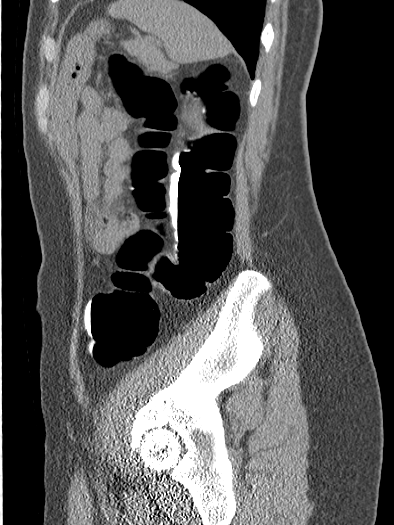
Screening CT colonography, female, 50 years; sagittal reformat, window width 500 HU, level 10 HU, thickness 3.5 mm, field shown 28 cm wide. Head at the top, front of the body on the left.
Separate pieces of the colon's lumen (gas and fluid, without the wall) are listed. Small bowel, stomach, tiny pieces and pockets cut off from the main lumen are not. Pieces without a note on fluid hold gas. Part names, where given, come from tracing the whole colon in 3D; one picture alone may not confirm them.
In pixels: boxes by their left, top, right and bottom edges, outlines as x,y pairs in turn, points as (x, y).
Position: prone (lying on the front), as the fluid layers on the anterior side.
The plane lies 7 cm left of the midline. Colon lumen: 8 pieces.
1. Transverse colon: (l=85, t=293, r=158, b=363); 3.9 cm wide; 5% of it is fluid, tagged bright, near 760 HU, up to 6 mm deep, fluid at (l=85, t=303, r=93, b=336).
2. Transverse colon near the splenic flexure: outline (113,57,121,57,125,64,137,68,140,77,162,81,168,85,175,100,175,106,170,113,175,118,173,128,150,127,146,115,135,115,130,111,112,73); 2.6 cm wide.
3. Transverse colon: (l=112, t=273, r=149, b=289); 1.0 cm wide.
4. Transverse colon: outline (145,231,150,232,159,238,157,250,143,262,140,269,122,267,118,262,118,256,122,248,128,240,138,236,140,232); 1.9 cm wide.
5. Transverse colon: (l=134, t=151, r=166, b=210); 2.0 cm wide.
6. Transverse colon: (l=141, t=133, r=168, b=146); 0.9 cm wide.
7. Descending colon: (l=157, t=134, r=234, b=297); 3.9 cm wide; 5% of it is fluid, tagged bright, near 1280 HU, up to 8 mm deep, fluid at (l=170, t=154, r=181, b=227).
8. Descending colon: outline (216,67,223,69,226,75,219,82,223,88,217,92,229,92,236,100,237,113,230,129,218,128,211,121,211,110,213,108,210,105,211,100,202,87,204,77,211,69); 1.8 cm wide.